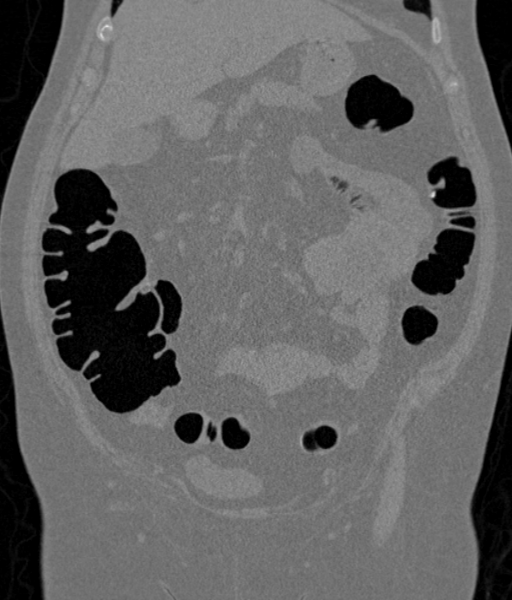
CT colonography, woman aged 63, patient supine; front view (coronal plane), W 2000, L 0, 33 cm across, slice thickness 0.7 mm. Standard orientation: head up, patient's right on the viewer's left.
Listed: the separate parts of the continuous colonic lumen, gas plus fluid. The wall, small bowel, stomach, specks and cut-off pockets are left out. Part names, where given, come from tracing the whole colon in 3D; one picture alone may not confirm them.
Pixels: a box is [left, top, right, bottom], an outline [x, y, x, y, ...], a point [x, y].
The open lumen of the colon shows in 9 places.
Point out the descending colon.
On the patient's left, outline [445, 229, 472, 233, 472, 247, 467, 262, 462, 265, 463, 274, 454, 280, 452, 289, 445, 293, 441, 291, 429, 293, 415, 285, 412, 277, 418, 263, 427, 261, 429, 254, 438, 253, 435, 245, 438, 243, 439, 234], 2.3 cm wide, filled with gas; on the patient's left, [429, 158, 475, 206], 1.9 cm wide, gas only; on the patient's left, [451, 217, 474, 227], 0.6 cm wide, gas only.
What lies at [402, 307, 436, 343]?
Sigmoid-descending junction, 1.9 cm wide, gas only.
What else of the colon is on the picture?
Stretch from the ascending colon to the cecum, on the patient's right, outline [79, 169, 96, 174, 116, 206, 105, 210, 111, 224, 96, 219, 84, 229, 107, 231, 87, 243, 87, 251, 105, 247, 121, 231, 135, 240, 144, 261, 144, 275, 114, 311, 128, 308, 138, 293, 152, 293, 158, 316, 146, 335, 164, 337, 152, 359, 174, 353, 178, 381, 130, 410, 110, 410, 93, 392, 91, 383, 102, 374, 87, 378, 84, 372, 101, 353, 94, 349, 79, 370, 70, 367, 57, 340, 73, 330, 57, 334, 53, 328, 54, 320, 71, 317, 69, 311, 56, 313, 72, 302, 50, 306, 45, 283, 65, 281, 69, 271, 45, 274, 44, 256, 64, 252, 46, 251, 43, 236, 48, 229, 73, 233, 49, 220, 59, 208, 57, 180], 3.8 cm wide, no fluid.
Sigmoid colon, on the patient's right, [175, 413, 201, 442], 1.6 cm wide, filled with gas.
Sigmoid colon, near the midline, [222, 418, 248, 448], 1.4 cm wide, filled with gas.
Sigmoid colon, on the patient's left, [304, 426, 336, 448], 1.3 cm wide, gas only.
Splenic flexure, on the patient's left, [346, 75, 412, 130], 2.7 cm wide, no fluid.